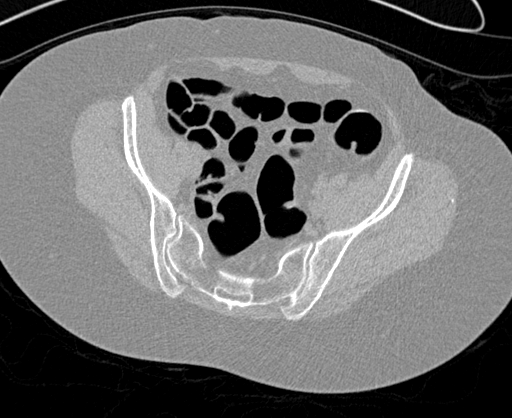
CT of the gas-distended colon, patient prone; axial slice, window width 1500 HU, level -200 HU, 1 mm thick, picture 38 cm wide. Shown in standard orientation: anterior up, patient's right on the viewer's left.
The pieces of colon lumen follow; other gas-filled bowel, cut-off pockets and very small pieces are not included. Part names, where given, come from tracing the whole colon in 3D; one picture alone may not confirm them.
Boxes give (left top right bottom), outlines (x y x y ...) and points (x y), in pixels.
Level: about 7 cm below the top of the iliac crests. Colon lumen: 3 pieces.
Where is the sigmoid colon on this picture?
Near the midline, (208 192 259 255), 2.7 cm wide, gas only; near the midline, outline (276 155 288 164 293 174 292 198 284 201 281 207 286 210 295 208 305 216 300 229 285 236 273 236 267 231 264 221 266 214 263 213 257 193 261 172 267 161), 2.5 cm wide, gas only; on the patient's left, (335 113 380 153), 2.2 cm wide, filled with gas.